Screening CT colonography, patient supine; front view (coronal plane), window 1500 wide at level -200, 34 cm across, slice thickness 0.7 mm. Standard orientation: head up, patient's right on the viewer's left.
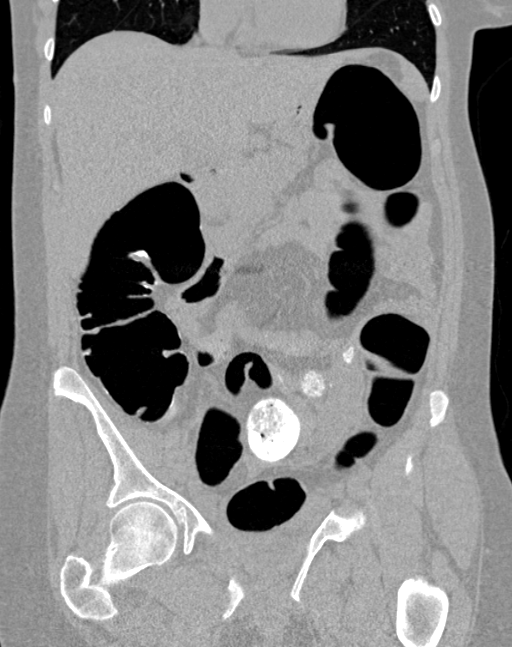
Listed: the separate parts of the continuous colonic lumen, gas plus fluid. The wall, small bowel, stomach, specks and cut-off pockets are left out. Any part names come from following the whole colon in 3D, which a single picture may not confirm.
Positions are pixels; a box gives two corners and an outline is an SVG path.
Colon lumen: 11 pieces.
1. Colon, on the patient's right: outline M169 182L186 188L197 207L198 229L204 244L200 265L184 281L166 282L145 249L129 251L126 257L141 262L153 281L137 282L149 293L126 297L150 298L152 306L127 318L84 328L82 320L93 314L80 313L77 296L83 291L79 285L90 263L95 238L107 220L136 196Z; 4.6 cm wide; gas-filled; some tagged residue lies along the wall.
2. Colon, on the patient's right: outline M156 310L175 327L180 343L177 348H163L160 354L168 358L180 353L185 357L187 370L181 384L173 388L163 414L155 420H143L146 405L129 414L112 397L101 377L92 372L85 358L92 349L82 348V338L85 334H97L102 328L146 318Z; 4.4 cm wide; gas, with bright residue at its wall.
3. Colon, on the patient's right: x1=196 y1=410 x2=241 y2=484; 2.7 cm wide; gas-filled, no fluid.
4. Colon, near the midline: x1=227 y1=478 x2=304 y2=530; 3.0 cm wide; filled with gas.
5. Colon, near the midline: x1=247 y1=398 x2=300 y2=461; 3.2 cm wide; filled with fluid, tagged bright, near 820 HU.
6. Colon, on the patient's left: x1=314 y1=65 x2=420 y2=190; 5.6 cm wide; gas-filled, no fluid.
7. Colon, on the patient's left: x1=326 y1=224 x2=373 y2=314; 2.8 cm wide; gas only.
8. Colon, on the patient's left: outline M364 433L371 434L374 436L375 439L373 445L369 450L362 455H359L358 457L354 455L352 458V463L347 466L339 464L337 460L338 455L345 450L347 442L352 437Z; 1.3 cm wide; no fluid.
9. Colon, on the patient's left: x1=361 y1=314 x2=428 y2=372; 2.9 cm wide; no fluid.
10. Colon, on the patient's left: x1=369 y1=379 x2=412 y2=426; 2.4 cm wide; filled with gas.
11. Colon, on the patient's left: x1=386 y1=193 x2=417 y2=225; 1.9 cm wide; gas-filled, no fluid.